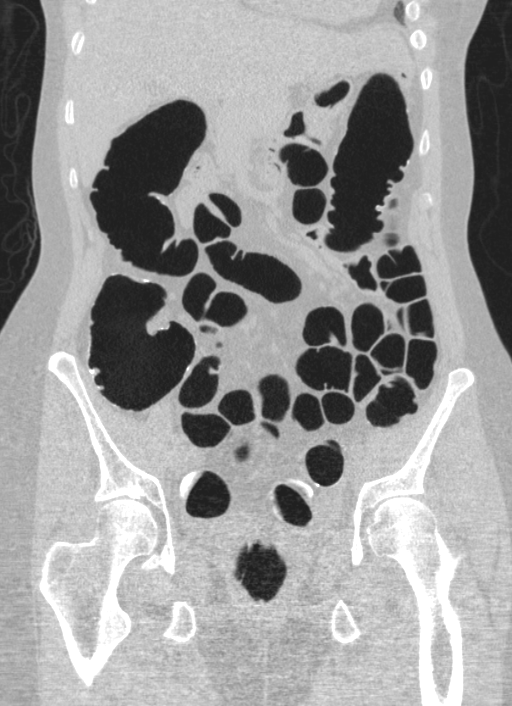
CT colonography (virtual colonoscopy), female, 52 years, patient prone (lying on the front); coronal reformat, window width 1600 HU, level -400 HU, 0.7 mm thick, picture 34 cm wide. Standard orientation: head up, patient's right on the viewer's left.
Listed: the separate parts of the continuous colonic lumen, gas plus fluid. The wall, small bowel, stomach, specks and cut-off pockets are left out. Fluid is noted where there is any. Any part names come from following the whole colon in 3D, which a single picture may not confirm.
In pixels: boxes by their left, top, right and bottom edges, outlines as x,y pairs in turn, points as (x, y).
Colon lumen: 8 pieces.
Cecum near the ascending colon, on the patient's right, at (l=89, t=276, r=194, b=410): 4.7 cm wide, gas-filled; some tagged residue lies along the wall. Transverse colon near the right colic (hepatic) flexure, on the patient's right, at outline (179,100,190,102,202,112,203,137,171,192,147,193,165,206,172,218,173,232,163,240,159,253,174,241,175,248,183,240,192,240,196,246,191,270,171,275,148,270,124,258,123,250,111,243,109,234,99,226,91,194,98,190,93,186,98,174,110,168,105,160,113,140,150,113): 4.6 cm wide. Sigmoid colon, on the patient's right, at (l=187, t=472, r=229, b=516): 2.5 cm wide. Rectum, near the midline, at outline (256,544,259,545,260,552,266,550,272,552,274,550,278,558,277,561,280,562,278,564,284,567,284,572,281,573,283,577,278,583,280,584,276,585,274,594,268,599,253,596,243,583,246,569,243,568,241,573,238,570,239,563,242,562,239,561,240,557,244,556,243,552,248,554): 2.4 cm wide. Sigmoid colon, near the midline, at outline (279,485,284,485,285,487,295,491,308,507,310,517,304,525,301,525,300,523,299,525,296,525,295,523,285,520,285,513,282,511,277,499,276,490): 1.6 cm wide. Sigmoid colon, on the patient's left, at (l=306, t=446, r=342, b=484): 2.2 cm wide. Left colic (splenic) flexure running into the transverse colon, on the patient's left, at outline (376,76,390,78,399,90,411,150,405,164,397,167,401,178,386,180,390,185,386,188,388,193,382,204,374,206,381,228,353,249,334,249,326,240,335,228,328,216,336,209,332,204,336,190,331,183,337,175,334,162,359,96): 4.2 cm wide. Sigmoid-descending junction, on the patient's left, at outline (401,379,412,391,413,397,411,400,416,409,413,412,408,411,397,416,397,421,388,425,387,423,385,425,372,423,367,416,367,407,371,402,378,401,376,399,380,392,380,387,393,388,395,384,392,382,398,382): 1.9 cm wide.